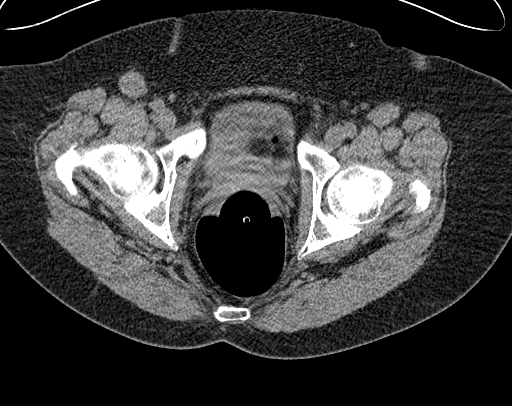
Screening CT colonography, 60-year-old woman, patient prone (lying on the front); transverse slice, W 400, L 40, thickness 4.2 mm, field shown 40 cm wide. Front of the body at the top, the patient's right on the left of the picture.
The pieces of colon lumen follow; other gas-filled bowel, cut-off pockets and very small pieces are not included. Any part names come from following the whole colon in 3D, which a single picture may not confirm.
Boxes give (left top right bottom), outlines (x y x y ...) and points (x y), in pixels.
The slice lies about 16 cm below the iliac crests. One piece of colon lumen.
1. Rectum, near the midline: (197 194 283 295); 6.1 cm wide; gas-filled, no fluid.